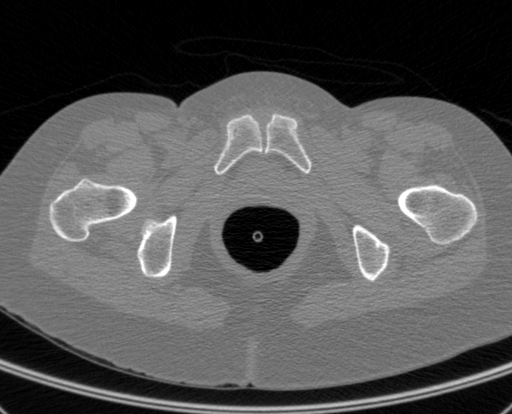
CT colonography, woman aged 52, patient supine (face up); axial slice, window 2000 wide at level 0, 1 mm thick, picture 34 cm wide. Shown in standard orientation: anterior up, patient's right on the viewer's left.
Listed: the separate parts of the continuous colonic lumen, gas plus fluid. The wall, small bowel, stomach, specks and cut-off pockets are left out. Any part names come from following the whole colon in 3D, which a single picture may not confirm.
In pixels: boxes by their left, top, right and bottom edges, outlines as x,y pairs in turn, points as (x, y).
Level: about 16 cm below the iliac crests. The open lumen of the colon shows in one place.
Rectum, near the midline, at (l=223, t=207, r=298, b=270): 4.0 cm wide, gas-filled, no fluid.
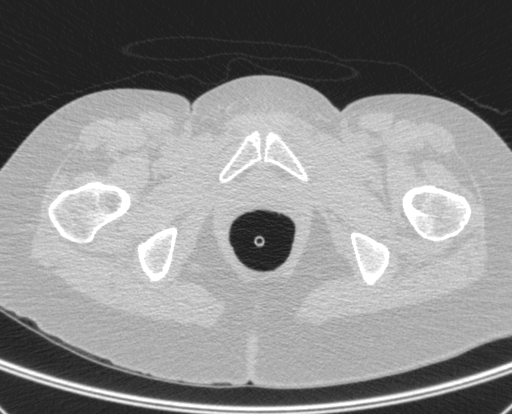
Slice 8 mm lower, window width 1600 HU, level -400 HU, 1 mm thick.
The open lumen of the colon shows in one place.
Rectum at (l=230, t=211, r=293, b=270): 3.7 cm wide, no fluid.
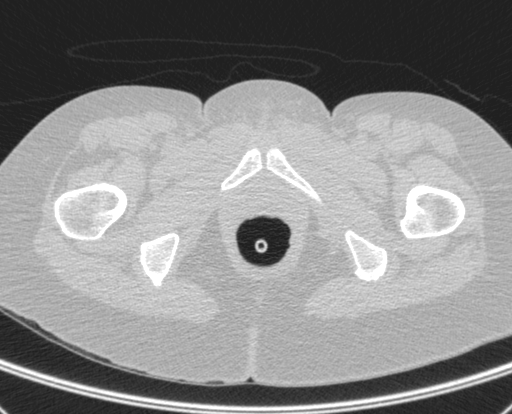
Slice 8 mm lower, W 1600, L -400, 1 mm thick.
The open lumen of the colon shows in one place.
Rectum at (l=237, t=218, r=289, b=264): 3.0 cm wide, no fluid.